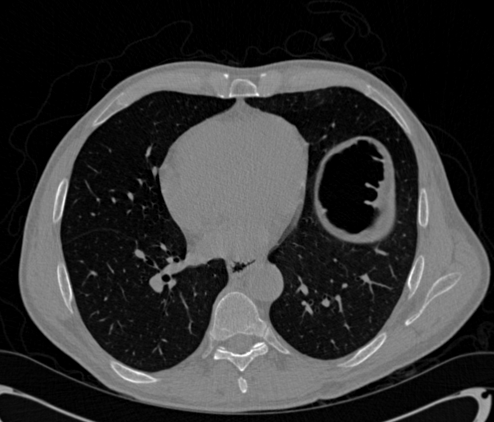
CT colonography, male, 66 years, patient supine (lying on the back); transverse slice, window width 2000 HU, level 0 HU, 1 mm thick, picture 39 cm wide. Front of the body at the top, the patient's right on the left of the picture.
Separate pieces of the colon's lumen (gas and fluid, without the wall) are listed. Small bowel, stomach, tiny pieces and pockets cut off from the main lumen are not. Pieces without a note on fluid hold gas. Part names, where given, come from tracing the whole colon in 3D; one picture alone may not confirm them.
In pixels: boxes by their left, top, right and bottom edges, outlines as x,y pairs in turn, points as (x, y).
Height: about 25 cm above the iliac crests. One piece of colon lumen.
1. Colonic loop, on the patient's left: (l=319, t=140, r=382, b=232); 3.6 cm wide.